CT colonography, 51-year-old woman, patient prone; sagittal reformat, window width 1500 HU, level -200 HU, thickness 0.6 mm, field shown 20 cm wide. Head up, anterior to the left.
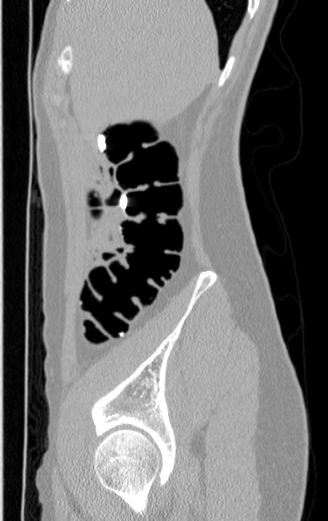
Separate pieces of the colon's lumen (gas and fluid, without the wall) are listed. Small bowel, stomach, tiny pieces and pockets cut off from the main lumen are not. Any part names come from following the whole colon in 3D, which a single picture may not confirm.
Positions are pixels; a box gives two corners and an outline is an SVG path.
The plane lies 9 cm right of the midline. The open lumen of the colon shows in 2 places.
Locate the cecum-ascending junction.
x1=84 y1=320 x2=107 y2=342, 0.8 cm wide, gas-filled, no fluid.
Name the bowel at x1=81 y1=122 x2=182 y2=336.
Ascending colon near the hepatic flexure, 2.2 cm wide, under 5% fluid, contrast-tagged, about 2230 HU, up to 6 mm deep, fluid at x1=99 y1=136 x2=107 y2=151.